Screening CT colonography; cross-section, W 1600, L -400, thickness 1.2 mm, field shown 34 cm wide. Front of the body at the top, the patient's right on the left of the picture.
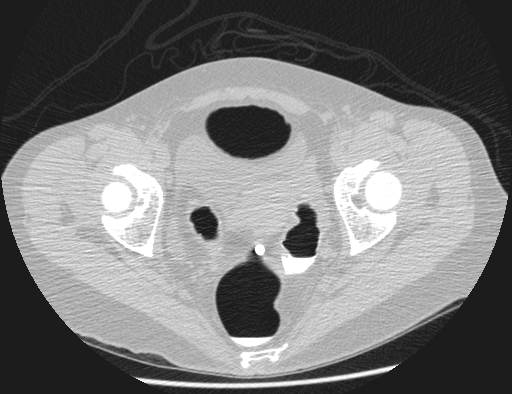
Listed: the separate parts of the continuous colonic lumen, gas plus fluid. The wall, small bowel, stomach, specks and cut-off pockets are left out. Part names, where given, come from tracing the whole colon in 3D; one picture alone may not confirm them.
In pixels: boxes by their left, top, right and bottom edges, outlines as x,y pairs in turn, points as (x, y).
The fluid lies against the back wall of the bowel, so the patient is supine (face up).
Height: about 12 cm below the iliac crests. The open lumen of the colon shows in 4 places.
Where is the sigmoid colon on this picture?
On the patient's right, outline (202,207,206,207,216,219,215,220,217,224,214,227,215,235,210,238,207,238,201,232,198,232,191,218,192,213,198,209,201,209), 1.4 cm wide, no fluid; on the patient's left, outline (300,208,311,209,313,212,314,226,318,231,316,235,317,240,315,242,313,261,303,271,290,273,289,255,291,250,283,242,289,239,286,237,289,231,301,223,300,215,297,213), 1.9 cm wide, 25% of it is fluid, tagged bright, near 1160 HU, up to 14 mm deep, fluid at (l=289, t=253, r=314, b=273).
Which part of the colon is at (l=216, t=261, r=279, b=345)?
Rectum, 3.8 cm wide, fluid fills about 5%, contrast-tagged, about 990 HU, up to 7 mm deep, fluid at (l=231, t=335, r=272, b=345).
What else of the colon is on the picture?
Cecum, near the midline, (l=207, t=106, r=290, b=157), 3.4 cm wide, no fluid.